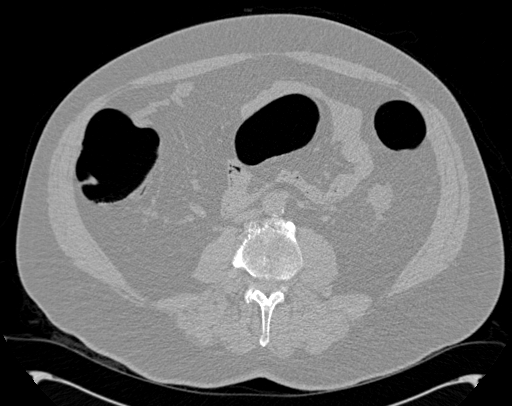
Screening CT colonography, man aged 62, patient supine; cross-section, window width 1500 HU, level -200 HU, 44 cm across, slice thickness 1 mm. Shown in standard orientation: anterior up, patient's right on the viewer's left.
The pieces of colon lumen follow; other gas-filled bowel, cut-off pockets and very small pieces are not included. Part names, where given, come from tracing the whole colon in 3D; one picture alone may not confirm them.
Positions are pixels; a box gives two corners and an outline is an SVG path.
Level: about 4 cm above the iliac crests. Colon lumen: 3 pieces.
1. Upper cecum or lowest ascending colon, on the patient's right: x1=76 y1=109 x2=158 y2=204; 5.6 cm wide; gas-filled, no fluid.
2. Sigmoid colon, near the midline: x1=235 y1=94 x2=318 y2=164; 4.6 cm wide; filled with gas.
3. Descending colon, on the patient's left: x1=375 y1=101 x2=425 y2=149; 4.0 cm wide; filled with gas.